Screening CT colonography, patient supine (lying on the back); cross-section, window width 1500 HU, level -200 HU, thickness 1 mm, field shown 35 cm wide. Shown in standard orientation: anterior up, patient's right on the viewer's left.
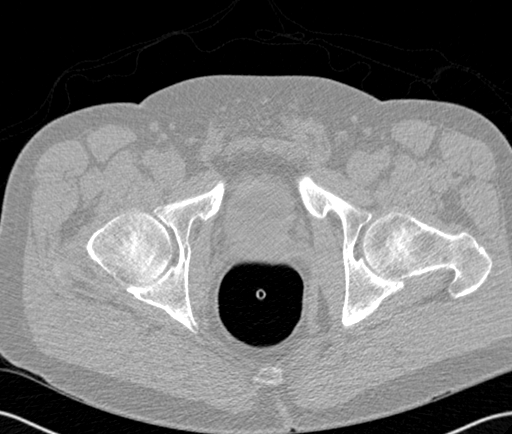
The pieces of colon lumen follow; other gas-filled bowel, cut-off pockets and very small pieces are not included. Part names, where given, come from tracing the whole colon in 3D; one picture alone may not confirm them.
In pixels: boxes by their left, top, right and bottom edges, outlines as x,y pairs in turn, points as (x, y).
Height: about 17 cm below the iliac crests. One piece of colon lumen.
Rectum, near the midline, at (l=219, t=264, r=302, b=345): 5.4 cm wide, gas only.